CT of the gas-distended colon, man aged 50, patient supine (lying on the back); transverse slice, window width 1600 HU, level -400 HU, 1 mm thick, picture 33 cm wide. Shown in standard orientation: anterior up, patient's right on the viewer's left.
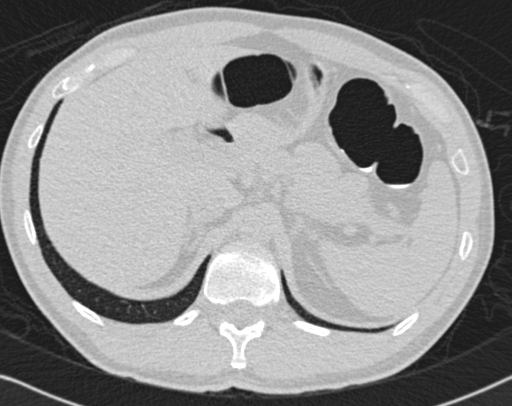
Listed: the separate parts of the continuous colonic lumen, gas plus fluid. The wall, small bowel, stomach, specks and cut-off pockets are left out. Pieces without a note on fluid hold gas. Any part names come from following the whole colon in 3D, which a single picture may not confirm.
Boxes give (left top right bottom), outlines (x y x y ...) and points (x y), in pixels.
Height: about 14 cm above the top of the iliac crests. Colon lumen: 2 pieces.
Transverse colon running into the hepatic flexure, near the midline, at (223 55 291 106): 3.1 cm wide. Left colic (splenic) flexure, on the patient's left, at outline (354 79 376 83 386 104 393 106 392 127 403 124 417 135 421 160 416 176 406 187 389 187 377 173 376 160 359 166 333 134 330 114 341 88): 3.9 cm wide, under 5% fluid, tagged bright, near 360 HU, up to 4 mm deep, fluid at (388 183 409 188).
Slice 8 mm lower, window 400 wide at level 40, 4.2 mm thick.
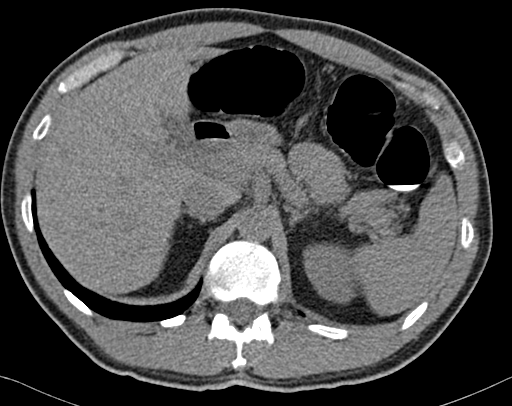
3 separate pieces of colon lumen.
Transverse colon running into the hepatic flexure, across the midline, at (190 47 302 114): 4.1 cm wide. Left colic (splenic) flexure running into the transverse colon, on the patient's left, at (328 77 393 163): 2.3 cm wide. Left colic (splenic) flexure, on the patient's left, at (378 128 427 190): 2.8 cm wide, about 10% fluid, tagged bright, near 550 HU, up to 5 mm deep, fluid at (389 183 418 190).
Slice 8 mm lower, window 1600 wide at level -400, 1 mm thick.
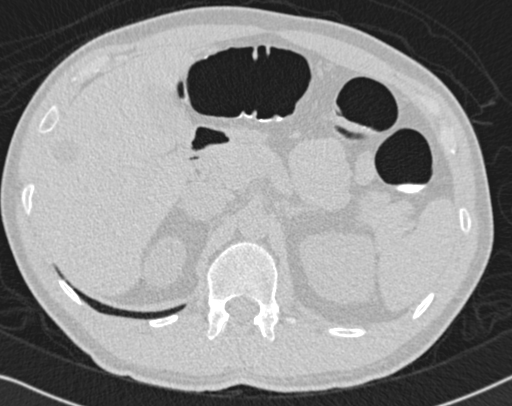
The open lumen of the colon shows in 3 places.
Transverse colon running into the hepatic flexure, across the midline, at (188 46 310 122): 4.0 cm wide, a little fluid, tagged bright, near 330 HU, up to 5 mm deep, fluid at (259 115 283 122). Transverse colon near the left colic (splenic) flexure, on the patient's left, at (337 77 396 130): 2.9 cm wide. Descending colon near the left colic (splenic) flexure, on the patient's left, at (375 129 431 192): 3.5 cm wide, 10% of it is fluid, tagged bright, near 700 HU, up to 7 mm deep, fluid at (390 182 424 192).